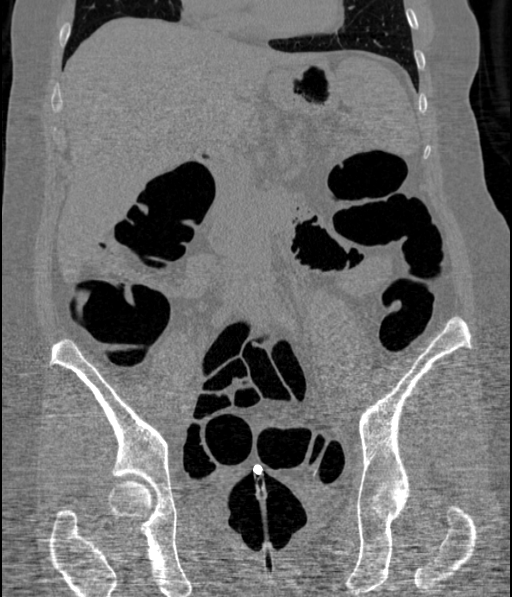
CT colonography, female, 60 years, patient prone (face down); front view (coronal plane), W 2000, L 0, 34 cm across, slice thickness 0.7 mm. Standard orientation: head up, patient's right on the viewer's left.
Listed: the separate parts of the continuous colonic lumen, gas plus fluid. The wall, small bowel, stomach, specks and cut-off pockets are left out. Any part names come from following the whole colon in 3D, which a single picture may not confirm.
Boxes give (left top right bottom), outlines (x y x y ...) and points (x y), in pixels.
11 separate pieces of colon lumen.
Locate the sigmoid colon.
Near the midline, (206 414 251 464), 3.0 cm wide, filled with gas; near the midline, (257 428 310 468), 2.5 cm wide, gas-filled, no fluid; on the patient's left, (310 436 323 463), 0.5 cm wide, no fluid; on the patient's left, (320 442 343 482), 1.4 cm wide, filled with gas.
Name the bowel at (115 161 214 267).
Transverse colon running into the hepatic flexure, 3.5 cm wide, gas-filled, no fluid.
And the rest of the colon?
Ascending colon, on the patient's right, (78 280 169 344), 3.2 cm wide, gas-filled, no fluid.
Cecum-ascending junction, on the patient's right, (109 349 145 365), 0.9 cm wide, gas-filled, no fluid.
Rectum, near the midline, outline (254 468 262 468 269 477 284 485 300 503 299 506 305 515 304 524 294 532 292 531 286 543 277 549 274 546 279 545 273 544 268 532 266 500 271 490 267 489 263 470 262 474 252 472 255 490 252 494 258 502 263 533 260 547 253 548 258 550 252 549 244 541 241 533 244 531 239 526 237 527 238 532 229 524 229 519 232 518 229 507 232 490), 2.3 cm wide, a little fluid, tagged (3070 HU), fluid at (252 468 263 474).
Left colic (splenic) flexure running into the transverse colon, on the patient's left, (328 151 406 200), 3.1 cm wide, no fluid.
Transverse colon, on the patient's left, outline (399 193 407 199 416 198 424 205 430 223 439 234 442 257 439 272 434 276 419 277 411 273 402 248 408 239 405 234 385 243 365 245 335 229 333 217 338 211 386 202), 2.8 cm wide, filled with gas.
Descending colon near the sigmoid colon, on the patient's left, (380 279 433 350), 2.2 cm wide, gas only.